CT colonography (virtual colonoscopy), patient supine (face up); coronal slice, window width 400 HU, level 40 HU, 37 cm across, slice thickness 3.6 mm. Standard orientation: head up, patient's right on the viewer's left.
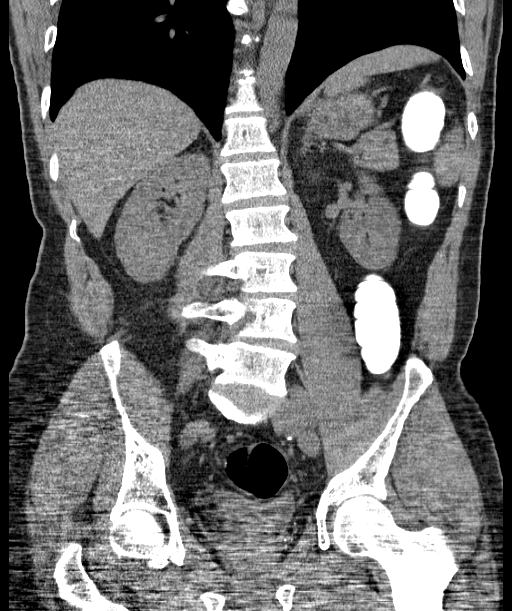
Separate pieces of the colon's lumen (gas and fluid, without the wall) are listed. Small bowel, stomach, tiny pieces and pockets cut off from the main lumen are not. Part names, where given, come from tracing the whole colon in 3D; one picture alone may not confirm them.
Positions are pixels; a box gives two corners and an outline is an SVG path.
Colon lumen: 5 pieces.
| Part | Side | Place | Width | Content |
| --- | --- | --- | --- | --- |
| rectosigmoid region | near the midline | x1=230 y1=451 x2=243 y2=484 | 0.6 cm | gas only |
| rectosigmoid region | near the midline | x1=248 y1=445 x2=286 y2=496 | 2.6 cm | no fluid |
| descending colon near the sigmoid colon | on the patient's left | x1=355 y1=278 x2=398 y2=372 | 3.0 cm | fluid-filled, almost no gas, contrast-tagged, about 1000 HU |
| descending colon running into the splenic flexure | on the patient's left | x1=403 y1=93 x2=443 y2=150 | 2.7 cm | filled with fluid, tagged bright, near 1200 HU |
| descending colon | on the patient's left | x1=406 y1=174 x2=437 y2=224 | 2.3 cm | filled with fluid, tagged (1350 HU) |